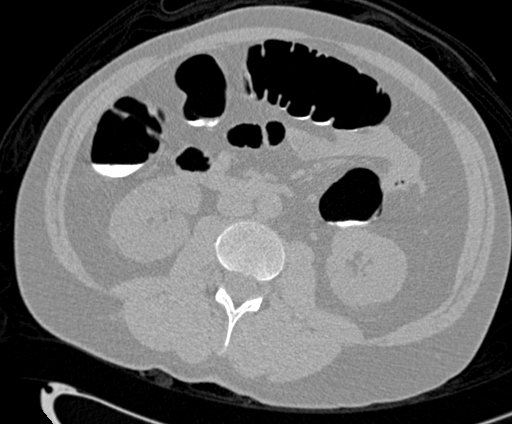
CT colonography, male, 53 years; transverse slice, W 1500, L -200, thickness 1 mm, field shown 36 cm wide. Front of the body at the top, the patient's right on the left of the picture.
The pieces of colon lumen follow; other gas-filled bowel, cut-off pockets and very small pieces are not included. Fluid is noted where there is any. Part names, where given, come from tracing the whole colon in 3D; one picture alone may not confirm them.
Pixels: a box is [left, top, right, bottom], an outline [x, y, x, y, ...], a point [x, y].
Position: supine (lying on the back), as the fluid layers on the posterior side.
The slice lies about 6 cm above the iliac crests. 4 separate pieces of colon lumen.
Ascending colon, on the patient's right, at [91, 97, 160, 176]: 3.8 cm wide, fluid fills about 15%, tagged bright, near 1070 HU, up to 10 mm deep, fluid at [93, 162, 141, 176]. Transverse colon, on the patient's right, at [175, 55, 225, 125]: 2.9 cm wide, fluid fills about 10%, tagged bright, near 610 HU, up to 7 mm deep, fluid at [189, 116, 218, 125]. Transverse colon, on the patient's left, at outline [268, 40, 290, 42, 291, 53, 295, 44, 305, 46, 309, 53, 315, 50, 317, 58, 334, 58, 370, 77, 376, 82, 375, 92, 388, 96, 388, 112, 375, 124, 338, 128, 333, 126, 334, 116, 314, 120, 314, 104, 306, 115, 293, 115, 287, 110, 289, 99, 284, 106, 280, 105, 281, 93, 271, 103, 266, 87, 258, 98, 247, 65, 248, 54, 251, 47, 260, 45, 260, 55, 264, 57, 264, 43]: 3.7 cm wide, gas, with bright residue at its wall. Descending colon, on the patient's left, at [319, 168, 381, 226]: 3.3 cm wide, about 10% fluid, tagged bright, near 660 HU, up to 6 mm deep, fluid at [328, 219, 368, 226].